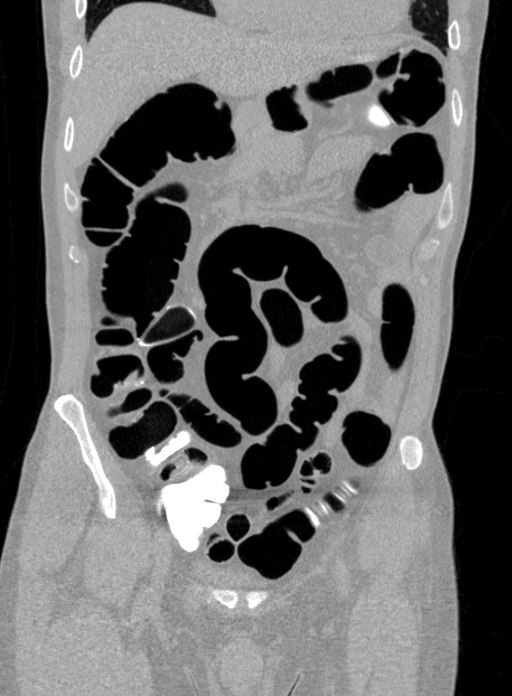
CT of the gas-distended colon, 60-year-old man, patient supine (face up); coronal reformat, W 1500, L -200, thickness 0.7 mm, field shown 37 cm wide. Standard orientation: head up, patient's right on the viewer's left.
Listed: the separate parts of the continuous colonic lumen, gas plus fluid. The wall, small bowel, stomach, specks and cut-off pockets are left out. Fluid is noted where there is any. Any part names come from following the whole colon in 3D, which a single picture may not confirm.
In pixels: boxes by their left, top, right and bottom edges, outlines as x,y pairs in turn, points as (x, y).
Colon lumen: 19 pieces.
1. Loop of colon, on the patient's right: (l=81, t=158, r=132, b=227); 2.7 cm wide.
2. Loop of colon, on the patient's right: (l=86, t=231, r=120, b=245); 1.0 cm wide.
3. Loop of colon, on the patient's right: outline (129,355,139,359,142,372,140,373,139,367,132,369,123,379,117,379,113,382,111,392,105,396,99,396,94,393,91,387,92,377,97,377,101,374,98,361,110,357); 1.7 cm wide.
4. Loop of colon, on the patient's right: (l=96, t=329, r=132, b=345); 1.1 cm wide.
5. Loop of colon, on the patient's right: outline (184,84,196,84,212,92,216,110,227,106,233,135,230,149,216,158,202,158,196,150,191,161,175,157,167,150,164,165,152,169,154,175,139,186,100,154,120,126,142,105,156,95,167,94,169,88); 4.6 cm wide.
6. Loop of colon, on the patient's right: outline (153,195,157,203,183,211,188,218,189,235,183,243,182,259,172,258,178,268,176,277,169,279,169,296,158,310,150,313,152,318,137,336,138,325,133,316,107,307,103,297,107,289,103,285,104,269,109,266,106,260,112,248,132,236,130,229,140,201); 4.5 cm wide.
7. Loop of colon, on the patient's right: outline (156,402,169,406,175,416,172,430,155,444,156,447,163,448,181,432,188,433,188,442,157,464,152,464,142,453,135,457,120,456,110,441,111,431,120,426,129,427,136,424,148,407); 2.3 cm wide; 25% of it is fluid, tagged (1570 HU), fluid at (l=142, t=433, r=189, b=464).
8. Loop of colon, on the patient's right: outline (139,389,146,389,150,393,148,400,137,407,136,409,123,411,122,405,125,402,128,395,138,391); 1.1 cm wide.
9. Loop of colon, on the patient's right: outline (174,305,180,305,192,311,193,325,172,337,158,340,150,344,141,344,140,341,167,308,173,307); 2.0 cm wide; gas, with bright residue at its wall.
10. Loop of colon, on the patient's right: (l=157, t=186, r=184, b=200); 1.0 cm wide.
11. Loop of colon, on the patient's right: outline (209,465,218,465,223,469,227,495,222,503,207,498,203,500,218,505,219,514,210,526,202,529,195,550,186,551,172,533,166,511,158,508,158,498,164,487,186,482); 2.9 cm wide; fluid-filled, almost no gas, tagged (2080 HU).
12. Loop of colon, across the midline: outline (246,225,277,228,307,239,338,275,346,303,343,317,325,321,312,309,312,304,322,298,320,294,306,301,289,288,285,279,287,264,278,277,267,280,251,278,239,266,231,269,247,282,249,307,266,335,259,364,240,375,243,380,261,379,275,398,273,422,256,434,244,429,241,421,223,409,209,390,205,373,209,350,218,341,236,341,239,337,220,336,208,324,207,303,198,273,202,257,215,239,228,229); 3.6 cm wide.
13. Loop of colon, near the midline: outline (295,510,306,517,313,533,302,541,291,529,284,529,300,547,300,552,289,569,276,578,269,578,256,567,245,563,239,555,239,546,249,537,261,534,265,528); 3.2 cm wide; gas, with bright residue at its wall.
14. Loop of colon, on the patient's left: outline (346,338,358,347,359,365,344,390,326,392,336,399,328,419,312,422,312,442,295,449,293,466,280,484,265,480,263,488,245,486,241,465,252,445,265,446,277,426,303,432,290,416,294,399,307,397,299,392,302,368,321,355,343,360,333,347,348,344); 2.7 cm wide.
15. Loop of colon, on the patient's left: outline (357,65,366,67,371,77,368,83,360,89,323,100,315,99,309,93,310,84,319,83,323,74,330,72,334,76,337,68); 1.8 cm wide.
16. Loop of colon, on the patient's left: (l=342, t=412, r=389, b=464); 3.1 cm wide.
17. Loop of colon, on the patient's left: outline (412,133,427,134,433,139,442,166,439,186,428,193,418,193,409,181,407,189,390,202,382,206,360,207,356,189,370,159,374,154,390,157,394,143); 3.3 cm wide.
18. Loop of colon, on the patient's left: outline (413,50,431,56,439,65,441,76,437,76,436,80,443,85,442,104,419,125,402,114,400,116,404,122,401,123,395,120,387,125,370,123,366,113,371,106,381,104,381,94,385,92,390,95,398,79,406,82,410,78,409,72,400,72,403,59); 3.0 cm wide; 15% of it is fluid, tagged bright, near 810 HU, fluid at (l=366, t=106, r=394, b=125).
19. Loop of colon, on the patient's left: outline (396,54,398,58,394,72,385,75,378,74,377,68,379,65,384,60); 1.0 cm wide.